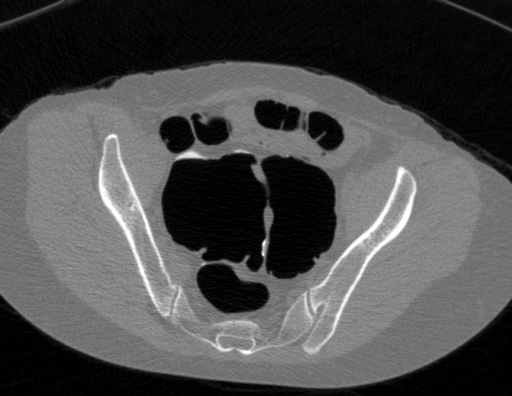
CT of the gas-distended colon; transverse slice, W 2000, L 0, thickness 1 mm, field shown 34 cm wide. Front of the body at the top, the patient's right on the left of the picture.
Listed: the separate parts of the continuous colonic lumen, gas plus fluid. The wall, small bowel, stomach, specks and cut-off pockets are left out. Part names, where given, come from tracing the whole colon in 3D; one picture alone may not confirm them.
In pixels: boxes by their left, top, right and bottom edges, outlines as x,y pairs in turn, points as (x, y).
Patient prone (face down): fluid settles along the front wall.
Height: about 8 cm below the top of the iliac crests. Colon lumen: 2 pieces.
| Part | Side | Place | Width | Content |
| --- | --- | --- | --- | --- |
| colon | across the midline | (l=162, t=149, r=335, b=277) | 5.9 cm | a little fluid, tagged (610 HU), up to 7 mm deep, fluid at (l=232, t=149, r=249, b=154) and (l=177, t=151, r=210, b=160) |
| colon | near the midline | (l=197, t=265, r=267, b=311) | 2.5 cm | gas-filled, no fluid |